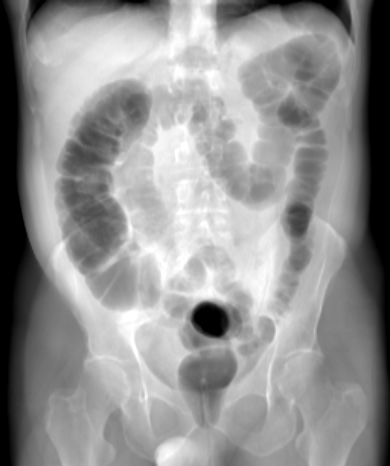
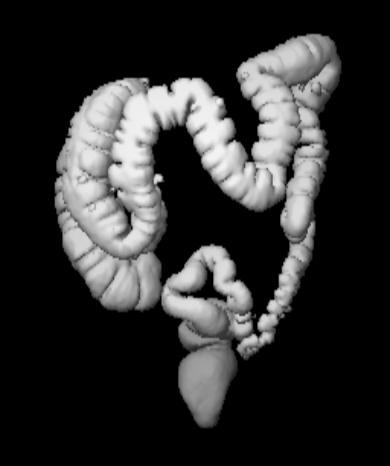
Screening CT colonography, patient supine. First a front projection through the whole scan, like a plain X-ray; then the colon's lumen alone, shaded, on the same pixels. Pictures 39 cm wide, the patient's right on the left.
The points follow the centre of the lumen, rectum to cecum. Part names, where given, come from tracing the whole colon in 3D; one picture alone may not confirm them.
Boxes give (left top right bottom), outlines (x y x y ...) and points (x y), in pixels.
Rectum: (199 417) to (209 379) to (215 347) to (201 335).
Rectosigmoid region: (201 335) to (207 314) to (213 313).
Sigmoid colon: (213 313) to (224 323) to (207 318) to (209 319) to (180 307) to (176 284) to (195 269) to (220 258) to (231 290) to (238 309) to (245 332) to (247 353) to (267 336) to (282 301) to (296 268) to (299 254) to (303 235).
Junction of the sigmoid and descending colon: (303 235) to (299 215) to (295 229) to (299 215).
Descending colon: (299 215) to (308 185) to (315 151) to (298 118) to (301 114) to (318 79) to (320 69).
Splenic flexure: (320 69) to (305 54) to (283 65).
Transverse colon: (283 65) to (256 85) to (278 111) to (277 147) to (273 185) to (245 189) to (221 159) to (209 121) to (185 98) to (149 110) to (134 145) to (138 185) to (149 219) to (126 248) to (100 221) to (82 185) to (90 147) to (94 129).
Right colic (hepatic) flexure: (94 129) to (117 99) to (135 105) to (124 117).
Ascending colon: (124 117) to (98 141) to (90 173) to (86 211) to (96 236).
Upper cecum or lowest ascending colon: (96 236) to (97 261).
Cecum: (97 261) to (122 282) to (128 282).
The colon measures 218 cm along its middle. It holds 2,190 mL of gas and 90 mL of fluid. The largest share of the fluid, 50 mL, is in the transverse colon. Widest in the cecum, 4.5 cm. The splenic flexure is 16 cm and the hepatic flexure 11 cm above the iliac crests. The transverse colon reaches down to 4 cm below the iliac crests.